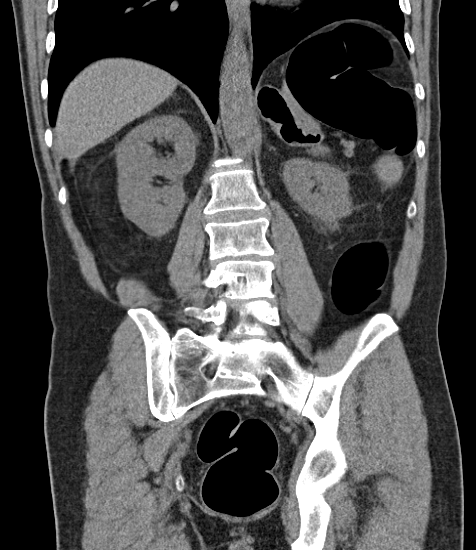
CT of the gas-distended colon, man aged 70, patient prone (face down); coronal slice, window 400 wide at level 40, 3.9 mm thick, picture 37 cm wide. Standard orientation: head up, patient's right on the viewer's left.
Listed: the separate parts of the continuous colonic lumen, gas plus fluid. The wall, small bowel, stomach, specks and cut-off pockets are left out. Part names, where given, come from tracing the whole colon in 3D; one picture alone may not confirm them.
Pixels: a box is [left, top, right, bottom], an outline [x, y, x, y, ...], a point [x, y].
Colon lumen: 4 pieces.
1. Colon, near the midline: [198, 413, 277, 514]; 4.5 cm wide; filled with gas.
2. Colon, on the patient's left: outline [335, 30, 345, 67, 326, 79, 335, 81, 348, 71, 357, 70, 404, 92, 415, 129, 408, 151, 400, 152, 396, 142, 387, 148, 373, 135, 358, 135, 323, 121, 293, 93, 287, 81, 293, 53, 302, 44]; 4.6 cm wide; no fluid.
3. Colon, on the patient's left: [333, 245, 385, 311]; 3.5 cm wide; filled with gas.
4. Colon, on the patient's left: [340, 25, 388, 67]; 2.7 cm wide; filled with gas.